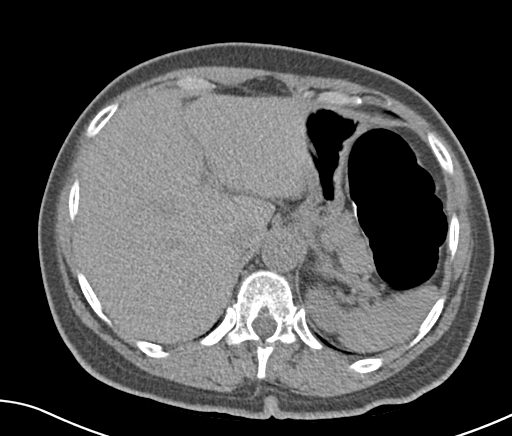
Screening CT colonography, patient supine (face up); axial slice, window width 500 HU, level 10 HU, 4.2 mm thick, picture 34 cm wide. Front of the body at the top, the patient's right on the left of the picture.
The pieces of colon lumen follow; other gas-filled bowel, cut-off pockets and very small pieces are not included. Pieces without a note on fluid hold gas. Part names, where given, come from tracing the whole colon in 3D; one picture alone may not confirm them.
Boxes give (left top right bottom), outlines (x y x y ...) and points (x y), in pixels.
Level: about 18 cm above the top of the iliac crests. One piece of colon lumen.
1. Left colic (splenic) flexure running into the transverse colon, on the patient's left: (349 130 446 286); 4.9 cm wide; gas, with bright residue at its wall.
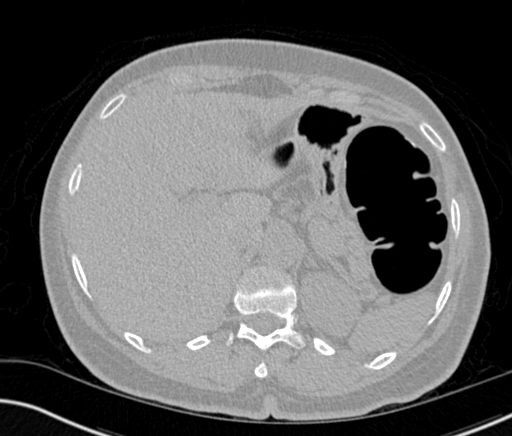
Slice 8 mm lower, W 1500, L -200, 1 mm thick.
One piece of colon lumen.
1. Left colic (splenic) flexure running into the transverse colon, on the patient's left: (346 127 446 292); 4.4 cm wide.
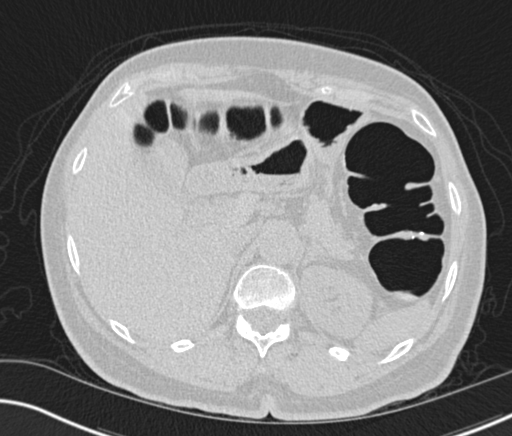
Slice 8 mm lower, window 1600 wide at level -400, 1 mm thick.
7 separate pieces of colon lumen.
1. Right colic (hepatic) flexure, on the patient's right: (135 125 151 142); 0.9 cm wide.
2. Right colic (hepatic) flexure, on the patient's right: (145 102 167 131); 1.4 cm wide.
3. Right colic (hepatic) flexure, on the patient's right: (171 105 183 127); 0.7 cm wide.
4. Transverse colon running into the right colic (hepatic) flexure, on the patient's right: (204 115 217 130); 0.7 cm wide.
5. Transverse colon near the right colic (hepatic) flexure, near the midline: (227 108 264 138); 1.9 cm wide.
6. Left colic (splenic) flexure running into the transverse colon, on the patient's left: (346 123 443 235); 3.8 cm wide.
7. Descending colon near the left colic (splenic) flexure, on the patient's left: (369 238 443 295); 3.3 cm wide.